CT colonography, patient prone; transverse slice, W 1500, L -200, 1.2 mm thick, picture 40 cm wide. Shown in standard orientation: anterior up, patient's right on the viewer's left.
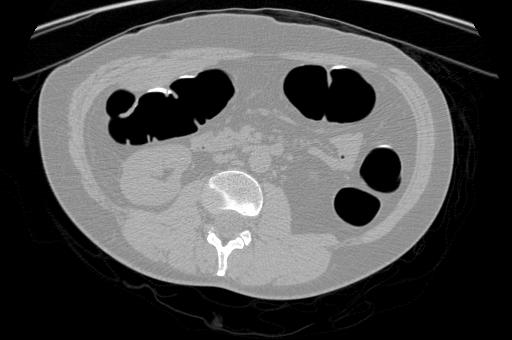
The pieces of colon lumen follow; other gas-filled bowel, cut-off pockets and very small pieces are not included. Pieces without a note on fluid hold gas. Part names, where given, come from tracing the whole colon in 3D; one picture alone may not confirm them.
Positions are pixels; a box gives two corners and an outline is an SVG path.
Level: about 7 cm above the iliac crests. The open lumen of the colon shows in 4 places.
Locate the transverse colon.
Transverse colon running into the hepatic flexure, on the patient's right, outline M209 70L223 72L233 92L225 105L203 123L193 118L195 131L163 139L154 135L151 140L147 133L146 142L137 144L129 138L119 142L111 135L107 101L113 93L122 90L134 98L117 115L124 119L149 89H166L177 99L178 94L170 87L175 81L193 79Z, 3.5 cm wide, under 5% fluid, tagged (830 HU), up to 7 mm deep, fluid at x1=149 y1=88 x2=169 y2=96; on the patient's left, x1=284 y1=65 x2=374 y2=122, 3.5 cm wide, gas-filled; some tagged residue lies along the wall; on the patient's left, x1=360 y1=148 x2=400 y2=191, 2.9 cm wide.
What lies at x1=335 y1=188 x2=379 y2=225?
Descending colon, 2.7 cm wide.